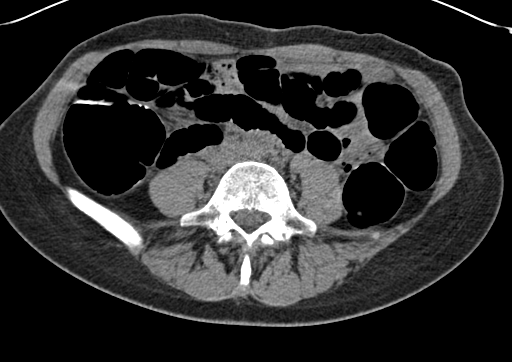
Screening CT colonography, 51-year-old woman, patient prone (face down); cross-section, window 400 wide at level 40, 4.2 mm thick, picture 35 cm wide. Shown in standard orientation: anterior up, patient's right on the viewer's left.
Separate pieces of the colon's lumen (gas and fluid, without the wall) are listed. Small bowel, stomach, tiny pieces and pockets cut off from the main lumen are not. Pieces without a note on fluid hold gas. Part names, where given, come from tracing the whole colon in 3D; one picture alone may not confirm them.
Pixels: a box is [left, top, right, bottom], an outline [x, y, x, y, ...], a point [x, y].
Height: at the top of the iliac crests. 4 separate pieces of colon lumen.
| Part | Side | Place | Width | Content |
| --- | --- | --- | --- | --- |
| ascending colon near the cecum | on the patient's right | [64, 94, 163, 192] | 4.9 cm | gas, with bright residue at its wall |
| sigmoid-descending junction | on the patient's left | [344, 164, 402, 219] | 3.0 cm | gas |
| transverse colon | on the patient's left | [364, 85, 413, 137] | 2.6 cm | gas |
| transverse colon | on the patient's left | [386, 123, 435, 188] | 2.8 cm | gas |